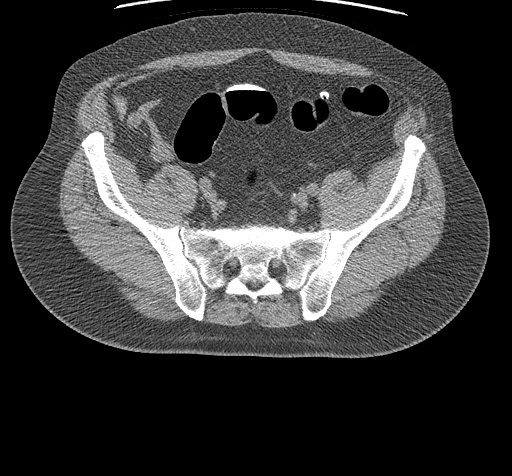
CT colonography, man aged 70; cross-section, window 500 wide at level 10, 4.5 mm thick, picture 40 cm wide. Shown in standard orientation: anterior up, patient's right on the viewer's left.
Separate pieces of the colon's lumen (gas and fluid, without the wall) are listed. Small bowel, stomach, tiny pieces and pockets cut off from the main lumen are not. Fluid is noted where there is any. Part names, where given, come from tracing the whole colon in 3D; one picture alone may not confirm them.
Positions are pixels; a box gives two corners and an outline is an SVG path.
Position: prone (face down), as the fluid layers on the front side.
Level: about 5 cm below the top of the iliac crests. 5 separate pieces of colon lumen.
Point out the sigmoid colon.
On the patient's right, x1=175 y1=94 x2=224 y2=161, 2.8 cm wide; near the midline, x1=226 y1=84 x2=274 y2=120, 2.5 cm wide, fluid fills about 15%, tagged bright, near 900 HU, up to 7 mm deep, fluid at x1=228 y1=84 x2=263 y2=92; on the patient's left, x1=293 y1=102 x2=314 y2=129, 1.4 cm wide; on the patient's left, x1=318 y1=103 x2=326 y2=118, 0.7 cm wide; on the patient's left, x1=344 y1=86 x2=387 y2=114, 1.9 cm wide.